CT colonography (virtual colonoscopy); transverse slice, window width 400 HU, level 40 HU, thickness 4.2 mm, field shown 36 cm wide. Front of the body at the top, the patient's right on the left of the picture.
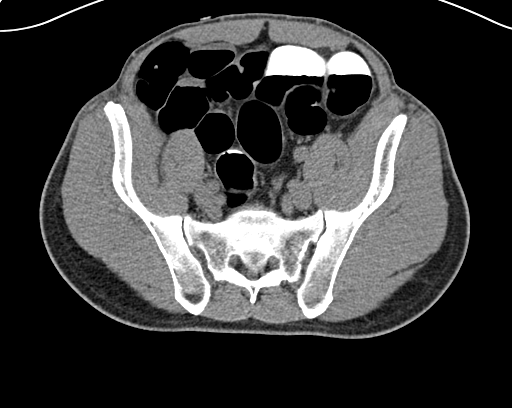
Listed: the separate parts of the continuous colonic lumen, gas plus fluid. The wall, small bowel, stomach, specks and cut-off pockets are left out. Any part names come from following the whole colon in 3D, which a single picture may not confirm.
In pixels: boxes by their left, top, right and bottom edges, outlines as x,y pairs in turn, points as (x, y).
Position: prone (lying on the front), as the fluid layers on the anterior side.
Level: about 7 cm below the top of the iliac crests. The open lumen of the colon shows in 4 places.
1. Colonic loop, near the midline: (l=217, t=154, r=251, b=186); 2.1 cm wide; gas-filled; some tagged residue lies along the wall.
2. Colonic loop, near the midline: (l=238, t=103, r=280, b=160); 2.9 cm wide; filled with gas.
3. Colonic loop, near the midline: outline (283,46,305,48,315,52,324,60,324,75,319,81,304,80,292,83,282,92,278,101,274,102,262,97,257,90,266,78,267,66,273,50); 2.7 cm wide; fluid fills about 70%, contrast-tagged, about 610 HU, up to 23 mm deep, fluid at (l=266, t=46, r=324, b=78).
4. Colonic loop, on the patient's left: (l=329, t=53, r=370, b=113); 2.5 cm wide; about 40% fluid, contrast-tagged, about 550 HU, up to 18 mm deep, fluid at (l=329, t=53, r=370, b=77).